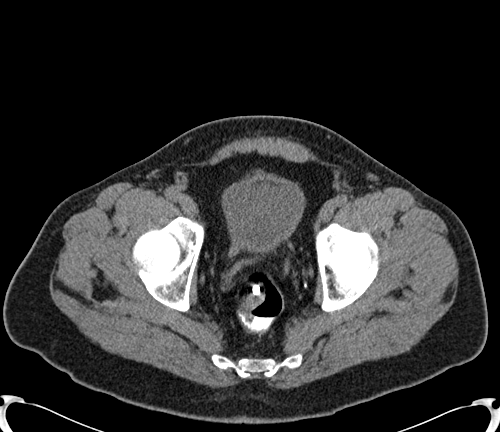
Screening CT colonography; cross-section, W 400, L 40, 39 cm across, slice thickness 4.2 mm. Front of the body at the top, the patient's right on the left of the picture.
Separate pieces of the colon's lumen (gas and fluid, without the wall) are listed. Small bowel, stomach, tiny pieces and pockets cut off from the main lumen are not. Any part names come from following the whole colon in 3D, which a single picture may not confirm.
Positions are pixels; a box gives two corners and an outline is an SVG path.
The fluid lies against the back wall of the bowel, so the patient is supine (lying on the back).
Level: about 12 cm below the top of the iliac crests. Colon lumen: one piece.
1. Rectum, near the midline: outline M270 287L277 293L279 297V309L274 314V318L267 327L263 329H254L253 317L255 315V311L265 303L267 299V293Z; 1.5 cm wide; fluid fills about 40%, tagged (460 HU), up to 13 mm deep, fluid at x1=253 y1=314 x2=274 y2=329.
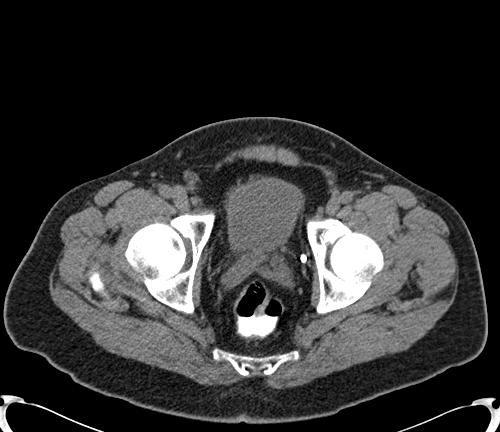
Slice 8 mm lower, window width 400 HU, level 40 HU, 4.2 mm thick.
2 separate pieces of colon lumen.
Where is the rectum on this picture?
Near the midline, outline M252 286L255 288L251 289L254 295L256 296L259 293L257 290H260L261 288L263 295L260 301H256L254 303L251 311V315L253 316V326L255 329L252 333L246 335L243 334L240 330L239 316L241 304Z, 1.2 cm wide, about 45% fluid, contrast-tagged, about 470 HU, up to 17 mm deep, fluid at x1=239 y1=314 x2=255 y2=335; near the midline, outline M273 303L277 304L280 310L276 315L277 317L272 328L266 331V317L269 315L268 311Z, 0.9 cm wide, fluid fills about 60%, tagged bright, near 480 HU, up to 14 mm deep, fluid at x1=266 y1=314 x2=277 y2=331.
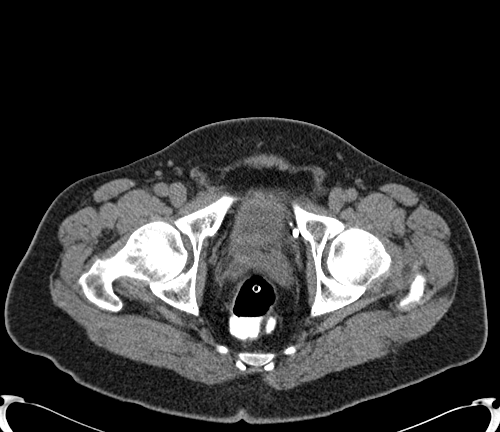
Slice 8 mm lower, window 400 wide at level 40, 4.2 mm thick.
The open lumen of the colon shows in one place.
1. Rectum, near the midline: outline M253 278L262 280L269 287L272 297L261 313L262 317L258 324L257 334L254 337L243 339L232 333L231 319L235 314L236 302L244 285Z; 2.3 cm wide; 40% of it is fluid, contrast-tagged, about 480 HU, up to 21 mm deep, fluid at x1=231 y1=313 x2=262 y2=339.